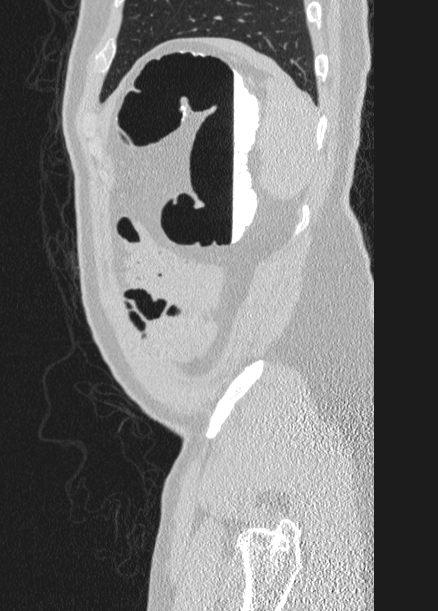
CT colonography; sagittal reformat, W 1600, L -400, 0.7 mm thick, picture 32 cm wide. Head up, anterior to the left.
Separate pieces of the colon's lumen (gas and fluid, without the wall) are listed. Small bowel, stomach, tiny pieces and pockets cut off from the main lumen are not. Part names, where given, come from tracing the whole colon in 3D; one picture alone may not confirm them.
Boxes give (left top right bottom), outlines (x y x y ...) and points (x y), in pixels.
Position: supine (lying on the back), as the fluid layers on the posterior side.
The plane lies 12 cm left of the midline. One piece of colon lumen.
1. Descending colon running into the left colic (splenic) flexure: outline (188 52 193 57 219 59 235 70 257 101 258 125 245 154 256 206 250 223 233 243 218 244 215 239 207 245 199 241 178 243 167 235 161 220 164 207 170 200 176 205 182 194 193 200 194 209 205 206 193 189 190 158 197 132 217 105 194 110 188 97 182 95 178 99 179 125 143 145 134 144 119 124 125 97 131 91 141 91 134 82 147 63 172 53); 4.0 cm wide; fluid fills about 20%, tagged bright, near 1080 HU, up to 21 mm deep, fluid at (230 71 258 242).